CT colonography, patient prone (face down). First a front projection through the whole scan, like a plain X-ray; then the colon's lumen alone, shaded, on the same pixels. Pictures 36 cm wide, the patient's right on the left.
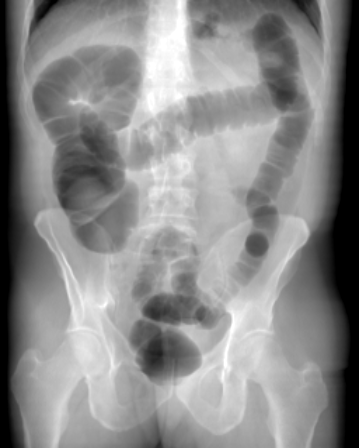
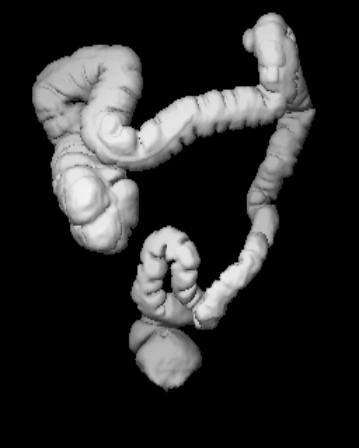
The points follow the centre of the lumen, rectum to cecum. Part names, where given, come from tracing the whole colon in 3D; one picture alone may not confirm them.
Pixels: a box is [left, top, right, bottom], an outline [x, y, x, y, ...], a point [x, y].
Rectum: [167, 382], [173, 361], [148, 338], [152, 321].
Rectosigmoid region: [152, 321], [180, 307], [175, 313].
Sigmoid colon: [175, 313], [146, 294], [149, 258], [175, 242], [182, 274], [195, 299], [207, 318], [224, 292], [250, 265], [257, 248].
Junction of the sigmoid and descending colon: [257, 248], [261, 238], [264, 214], [261, 199].
Descending colon: [261, 199], [279, 167], [292, 135], [295, 103], [288, 86], [275, 49].
Splenic flexure: [275, 49], [266, 32], [281, 63].
Transverse colon: [281, 63], [274, 100], [238, 108], [200, 114], [168, 134], [137, 156], [104, 137], [111, 105], [119, 72], [111, 68].
Hepatic flexure: [111, 68], [75, 78], [54, 94].
Ascending colon: [54, 94], [69, 127], [87, 159], [86, 177].
Upper cecum or lowest ascending colon: [86, 177], [94, 198].
Cecum: [94, 198], [95, 211], [90, 204].
Length along the centre, lowest rectum to cecum: 150 cm. It holds 1,670 mL of gas and 70 mL of fluid. Most fluid lies in the cecum (20 mL). Widest in the ascending colon, 5.1 cm. The splenic flexure is 18 cm and the hepatic flexure 13 cm above the top of the iliac crests.